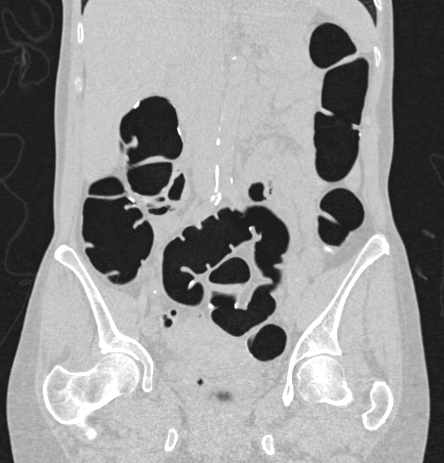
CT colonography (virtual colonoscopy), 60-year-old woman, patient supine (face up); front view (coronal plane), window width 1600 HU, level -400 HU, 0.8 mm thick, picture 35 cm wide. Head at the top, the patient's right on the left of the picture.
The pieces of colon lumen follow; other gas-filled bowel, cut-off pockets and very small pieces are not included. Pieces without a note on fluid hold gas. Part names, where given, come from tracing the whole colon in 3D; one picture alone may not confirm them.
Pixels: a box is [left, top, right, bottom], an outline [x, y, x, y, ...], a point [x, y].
The open lumen of the colon shows in 9 places.
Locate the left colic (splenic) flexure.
On the patient's left, [310, 24, 355, 67], 3.0 cm wide.
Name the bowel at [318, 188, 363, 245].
Descending colon near the sigmoid colon, 2.3 cm wide.
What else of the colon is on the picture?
Ascending colon, on the patient's right, [83, 197, 152, 283], 3.7 cm wide.
Ascending colon near the hepatic flexure, on the patient's right, [89, 177, 123, 195], 1.4 cm wide.
Transverse colon running into the hepatic flexure, on the patient's right, [120, 96, 181, 195], 3.4 cm wide, gas, with bright residue at its wall.
Sigmoid colon, across the midline, outline [255, 206, 267, 209, 283, 223, 288, 240, 285, 250, 279, 255, 280, 261, 272, 265, 279, 275, 278, 281, 268, 292, 274, 301, 273, 310, 264, 320, 242, 334, 234, 335, 213, 320, 212, 312, 218, 306, 211, 302, 212, 298, 215, 295, 232, 297, 235, 309, 246, 310, 259, 287, 274, 283, 256, 262, 255, 245, 262, 237, 255, 227, 248, 226, 249, 239, 236, 245, 229, 243, 230, 251, 215, 264, 211, 266, 206, 262, 204, 271, 196, 272, 187, 265, 179, 267, 180, 271, 193, 277, 187, 284, 188, 290, 197, 283, 201, 286, 201, 298, 194, 304, 180, 302, 166, 291, 163, 282, 164, 251, 176, 238, 183, 242, 186, 239, 182, 234, 187, 227, 194, 226, 200, 230, 202, 222, 210, 216, 218, 220, 221, 210, 227, 208, 244, 214, 248, 208], 2.8 cm wide, gas-filled; some tagged residue lies along the wall.
Sigmoid colon, near the midline, [209, 258, 249, 283], 2.0 cm wide.
Sigmoid colon, on the patient's left, [249, 325, 285, 360], 2.3 cm wide.
Descending colon near the left colic (splenic) flexure, on the patient's left, [314, 58, 367, 180], 3.3 cm wide.